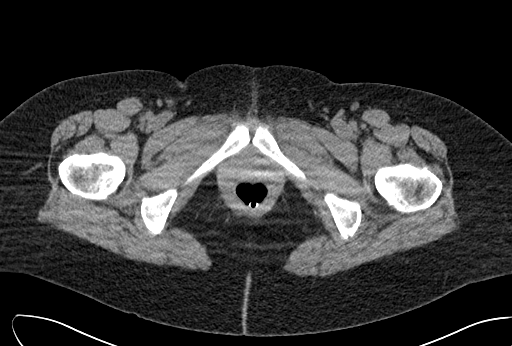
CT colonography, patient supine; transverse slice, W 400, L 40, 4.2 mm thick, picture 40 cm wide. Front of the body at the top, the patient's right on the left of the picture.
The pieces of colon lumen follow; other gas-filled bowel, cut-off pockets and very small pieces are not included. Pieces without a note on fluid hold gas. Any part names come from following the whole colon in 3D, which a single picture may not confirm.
Positions are pixels; a box gives two corners and an outline is an SVG path.
Level: about 18 cm below the iliac crests. One piece of colon lumen.
1. Rectum, near the midline: x1=237 y1=186 x2=265 y2=202; 1.1 cm wide.